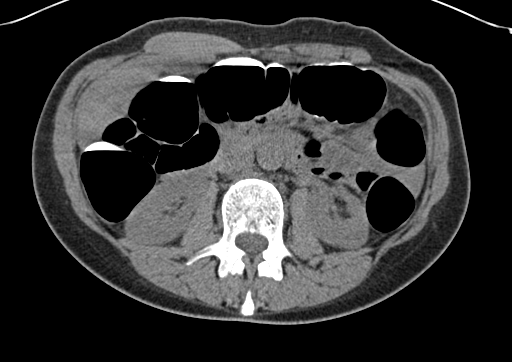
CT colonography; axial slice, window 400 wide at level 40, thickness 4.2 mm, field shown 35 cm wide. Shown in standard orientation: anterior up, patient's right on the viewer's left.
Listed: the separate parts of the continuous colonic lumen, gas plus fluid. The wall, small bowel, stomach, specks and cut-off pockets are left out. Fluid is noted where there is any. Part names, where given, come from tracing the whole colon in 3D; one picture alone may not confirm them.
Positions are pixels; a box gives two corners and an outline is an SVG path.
Patient prone (lying on the front): fluid settles along the anterior wall.
Height: about 6 cm above the top of the iliac crests. The open lumen of the colon shows in 6 places.
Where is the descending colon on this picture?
On the patient's left, x1=368 y1=178 x2=413 y2=228, 2.9 cm wide.
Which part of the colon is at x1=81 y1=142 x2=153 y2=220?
Ascending colon near the hepatic flexure, 4.0 cm wide, 5% of it is fluid, tagged (910 HU), up to 8 mm deep, fluid at x1=86 y1=142 x2=116 y2=152.
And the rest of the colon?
Transverse colon, on the patient's right, x1=130 y1=82 x2=196 y2=142, 3.4 cm wide, gas-filled; some tagged residue lies along the wall.
Transverse colon, near the midline, x1=206 y1=58 x2=288 y2=120, 3.9 cm wide, 10% of it is fluid, tagged (700 HU), up to 8 mm deep, fluid at x1=216 y1=58 x2=274 y2=69.
Transverse colon, on the patient's left, x1=300 y1=62 x2=384 y2=122, 3.7 cm wide, under 5% fluid, tagged (330 HU), up to 3 mm deep, fluid at x1=328 y1=62 x2=349 y2=66.
Transverse colon near the left colic (splenic) flexure, on the patient's left, x1=378 y1=115 x2=423 y2=165, 2.7 cm wide.